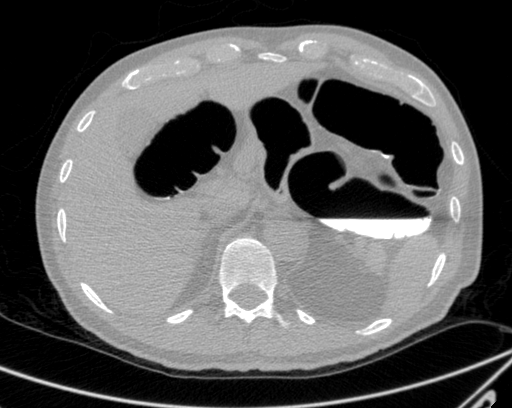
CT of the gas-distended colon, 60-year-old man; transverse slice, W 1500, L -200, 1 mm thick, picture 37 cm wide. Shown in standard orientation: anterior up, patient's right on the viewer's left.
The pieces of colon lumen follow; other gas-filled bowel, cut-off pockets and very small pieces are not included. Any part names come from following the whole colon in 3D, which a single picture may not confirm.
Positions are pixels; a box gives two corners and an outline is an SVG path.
Position: supine (face up), as the fluid layers on the posterior side.
Level: about 17 cm above the iliac crests. The open lumen of the colon shows in 4 places.
1. Colonic loop, on the patient's right: outline M202 102L218 104L229 112L235 130L232 143L227 150L210 145L219 157L203 173L192 169L195 180L190 186L182 189L174 185L177 192L166 196L149 193L136 178L137 161L165 125Z; 3.8 cm wide; gas-filled, no fluid.
2. Colonic loop, on the patient's left: outline M324 152L332 153L343 170V174L327 184L330 191L358 179L423 208L430 218L427 227L417 235L376 238L338 230L302 208L290 192L289 174L299 160Z; 3.5 cm wide; fluid fills about 30%, tagged bright, near 860 HU, up to 19 mm deep, fluid at x1=318 y1=212 x2=430 y2=238.
3. Colonic loop, on the patient's left: x1=299 y1=80 x2=316 y2=101; 1.1 cm wide; filled with gas.
4. Colonic loop, on the patient's left: outline M328 80L388 96L400 106L408 105L427 117L442 151L435 170L437 187L405 182L393 165V153L384 155L321 124L313 107L320 88Z; 3.9 cm wide; gas-filled, no fluid.
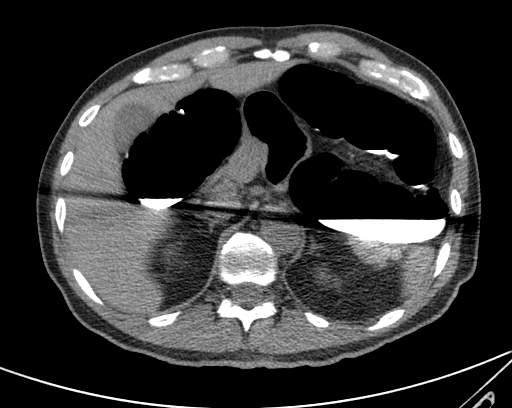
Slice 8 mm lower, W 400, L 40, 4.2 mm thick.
3 separate pieces of colon lumen.
1. Colonic loop, on the patient's right: outline M210 91L224 94L233 102H224L237 114L235 143L178 201L163 207L143 203L125 175L136 140L145 135L151 141L150 132L163 116L169 120L173 112L184 117L186 107L178 106L196 94Z; 4.7 cm wide; 5% of it is fluid, tagged (1590 HU), up to 12 mm deep, fluid at x1=138 y1=191 x2=182 y2=207.
2. Colonic loop, on the patient's left: outline M299 67L343 76L355 86L395 97L403 103V112L408 106L416 110L428 122L432 136L428 179L412 183L399 174L395 161L405 155L402 150L394 157L368 152L344 134L332 136L312 124L282 89L284 78Z; 4.1 cm wide; under 5% fluid, contrast-tagged, about 620 HU, up to 7 mm deep, fluid at x1=366 y1=148 x2=396 y2=157.
3. Colonic loop, on the patient's left: outline M325 154L332 156L338 166L326 179L329 185L348 172H355L371 177L380 187L395 186L415 201L435 194L444 210L441 229L430 238L390 242L325 225L299 207L291 194V180L297 169Z; 4.1 cm wide; 35% of it is fluid, tagged (930 HU), up to 23 mm deep, fluid at x1=319 y1=211 x2=444 y2=242.
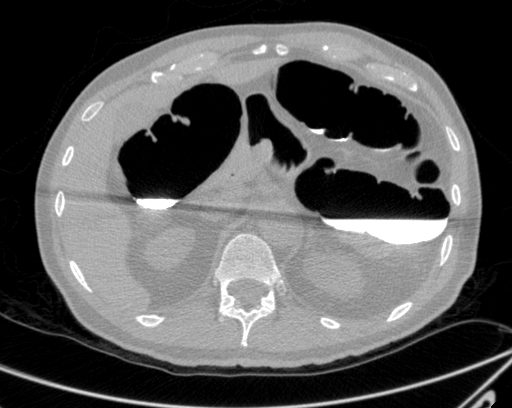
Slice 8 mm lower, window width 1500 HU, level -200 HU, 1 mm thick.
4 separate pieces of colon lumen.
1. Colonic loop, on the patient's right: outline M202 84L222 85L236 95L241 113L235 140L218 166L175 203L165 208L145 207L128 187L119 161L121 148L142 130L155 143L158 139L151 128L164 115H169L173 123L178 121L188 127L190 119L173 113L172 106L184 92Z; 4.5 cm wide; fluid fills about 5%, contrast-tagged, about 1980 HU, up to 15 mm deep, fluid at x1=136 y1=189 x2=178 y2=209.
2. Colonic loop, on the patient's left: outline M295 61L343 73L352 80L348 89L354 94L363 86L394 97L405 109L403 119L410 115L416 122L414 144L404 146L396 142L386 150H378L355 139L351 130L339 137L327 136L326 128L321 133L312 131L277 98L280 68Z; 4.2 cm wide; a little fluid, tagged (890 HU), up to 4 mm deep, fluid at x1=311 y1=128 x2=325 y2=133.
3. Colonic loop, on the patient's left: outline M323 158L333 163L322 168L326 175L339 170L365 173L374 177L378 185L391 183L419 201L423 199L421 188L438 189L448 203L442 231L427 240L391 243L367 232L347 231L326 223L317 209L301 202L295 189L298 177Z; 4.2 cm wide; about 35% fluid, tagged bright, near 920 HU, up to 24 mm deep, fluid at x1=323 y1=211 x2=446 y2=243.
4. Colonic loop, on the patient's left: x1=417 y1=161 x2=438 y2=182; 1.4 cm wide; gas only.